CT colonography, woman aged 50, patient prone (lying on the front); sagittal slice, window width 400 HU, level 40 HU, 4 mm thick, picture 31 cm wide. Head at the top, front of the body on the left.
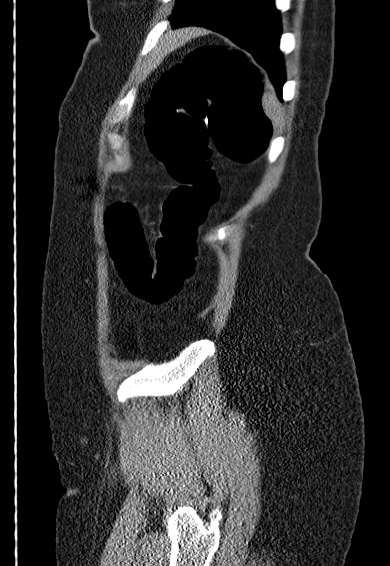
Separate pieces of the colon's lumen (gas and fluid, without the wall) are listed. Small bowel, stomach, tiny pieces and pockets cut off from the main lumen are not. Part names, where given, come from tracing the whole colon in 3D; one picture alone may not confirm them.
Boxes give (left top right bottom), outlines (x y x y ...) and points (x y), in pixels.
The plane lies 12 cm left of the midline. One piece of colon lumen.
| Part | Place | Width | Content |
| --- | --- | --- | --- |
| stretch from the descending colon to the transverse colon | outline (201 47 222 48 228 58 239 52 257 71 258 103 270 133 259 152 237 158 224 152 210 131 210 97 204 98 202 117 183 105 174 108 203 124 209 155 202 162 208 163 216 192 195 226 190 273 174 292 154 299 135 292 119 272 106 215 117 204 134 211 153 281 158 242 165 237 164 205 177 190 196 184 176 177 152 150 147 105 162 77) | 4.3 cm | filled with gas |